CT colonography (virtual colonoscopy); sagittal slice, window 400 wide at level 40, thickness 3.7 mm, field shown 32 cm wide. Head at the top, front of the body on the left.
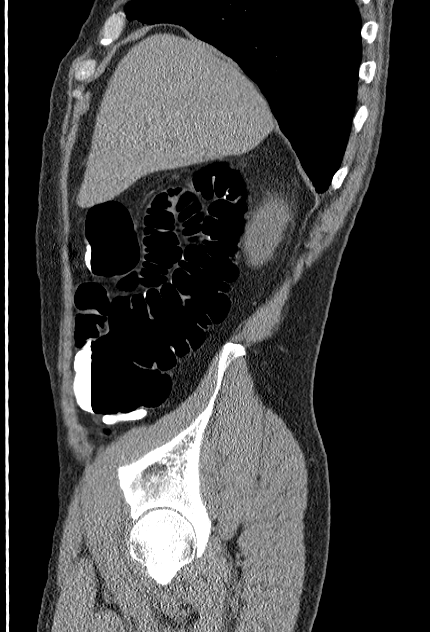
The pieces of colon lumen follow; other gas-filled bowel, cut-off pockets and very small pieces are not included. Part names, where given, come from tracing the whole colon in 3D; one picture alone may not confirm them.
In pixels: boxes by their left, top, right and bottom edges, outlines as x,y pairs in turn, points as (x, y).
Patient prone (lying on the front): fluid settles along the anterior wall.
The plane lies 9 cm right of the midline. The open lumen of the colon shows in 4 places.
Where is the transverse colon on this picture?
(l=86, t=203, r=138, b=274), 3.5 cm wide, about 5% fluid, tagged (840 HU), up to 5 mm deep, fluid at (l=86, t=245, r=92, b=268); (l=120, t=275, r=134, b=286), 0.7 cm wide, gas only.
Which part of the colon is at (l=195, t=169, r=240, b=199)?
Hepatic flexure, 1.1 cm wide, gas only.
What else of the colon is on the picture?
Stretch from the ascending colon to the cecum, outline (218,201,240,210,234,248,226,256,234,272,219,280,224,290,215,290,228,301,223,316,216,321,206,311,205,326,196,320,203,340,193,347,185,337,183,354,169,343,174,358,169,367,156,359,150,365,130,360,137,369,167,377,168,393,156,405,84,409,74,388,76,355,111,331,117,299,126,298,133,311,134,296,141,296,145,315,154,322,147,293,155,290,164,301,162,290,170,285,188,309,194,296,174,284,174,273,195,276,182,261,207,271,185,257,190,246,217,259,204,247,217,251,207,243,222,241,204,229,207,217,221,220,209,210), 4.5 cm wide, about 5% fluid, contrast-tagged, about 1100 HU, up to 15 mm deep, fluid at (l=74, t=342, r=93, b=412).